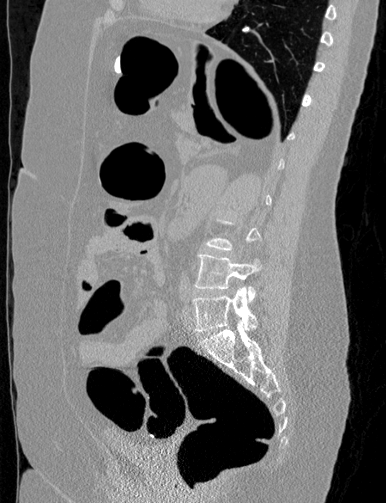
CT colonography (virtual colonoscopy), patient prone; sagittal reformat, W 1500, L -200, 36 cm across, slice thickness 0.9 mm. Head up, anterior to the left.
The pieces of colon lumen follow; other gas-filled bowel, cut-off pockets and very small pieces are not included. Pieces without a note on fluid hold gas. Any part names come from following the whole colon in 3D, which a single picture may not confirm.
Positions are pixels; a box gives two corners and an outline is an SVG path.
The plane lies 2 cm left of the midline. Colon lumen: 8 pieces.
Loop of colon at outline M110 280H115L119 283L118 297L123 306L121 311L99 331L81 333L79 322L83 311L95 291Z: 2.9 cm wide. Loop of colon at x1=87 y1=367 x2=145 y2=431: 3.8 cm wide. Loop of colon at x1=100 y1=143 x2=164 y2=199: 5.0 cm wide. Loop of colon at x1=114 y1=37 x2=177 y2=114: 4.9 cm wide, a little fluid, contrast-tagged, about 1070 HU, up to 7 mm deep, fluid at x1=115 y1=56 x2=121 y2=72. Loop of colon at outline M145 359L159 360L183 401L182 422L167 437L156 438L154 431L153 433L148 431V419L151 416L155 419L158 415L150 407V396L144 389L138 372V363Z: 2.9 cm wide. Loop of colon at x1=147 y1=347 x2=162 y2=355: 0.7 cm wide. Loop of colon at outline M178 347L189 348L250 391L267 408L273 422L270 438L254 439L267 445L256 462L223 468L206 481H195L192 487L180 474V446L198 426L217 419H198L191 413L188 397L167 360Z: 4.6 cm wide, gas-filled; some tagged residue lies along the wall. Loop of colon at x1=215 y1=59 x2=271 y2=138: 4.2 cm wide.